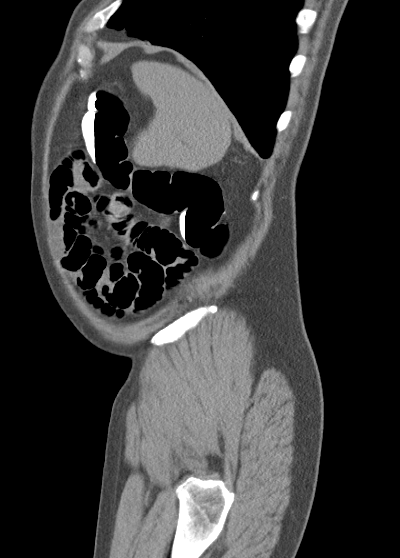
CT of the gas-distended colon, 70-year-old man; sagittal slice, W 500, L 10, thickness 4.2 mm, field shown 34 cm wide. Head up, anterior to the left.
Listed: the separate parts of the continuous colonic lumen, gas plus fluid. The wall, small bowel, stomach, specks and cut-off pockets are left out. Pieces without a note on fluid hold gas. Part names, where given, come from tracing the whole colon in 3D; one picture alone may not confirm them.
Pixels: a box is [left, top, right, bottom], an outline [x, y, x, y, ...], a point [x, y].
Position: prone, as the fluid layers on the anterior side.
The plane lies 12 cm left of the midline. Colon lumen: 2 pieces.
Descending colon running into the splenic flexure at outline [93, 94, 112, 97, 126, 113, 125, 129, 121, 134, 116, 132, 112, 136, 115, 139, 121, 138, 126, 149, 125, 157, 116, 163, 119, 166, 126, 162, 131, 166, 126, 174, 128, 183, 125, 187, 116, 186, 104, 175, 87, 147, 82, 121, 89, 110]: 3.1 cm wide, about 20% fluid, tagged (1160 HU), fluid at [82, 94, 99, 159]. Descending colon at outline [139, 171, 165, 172, 169, 186, 178, 172, 212, 180, 220, 190, 222, 211, 209, 228, 213, 230, 220, 226, 225, 229, 220, 247, 205, 253, 204, 245, 193, 246, 183, 239, 181, 215, 189, 210, 188, 205, 164, 211, 139, 200, 133, 191, 134, 177]: 3.0 cm wide, under 5% fluid, tagged (1190 HU), up to 5 mm deep, fluid at [181, 212, 186, 234].